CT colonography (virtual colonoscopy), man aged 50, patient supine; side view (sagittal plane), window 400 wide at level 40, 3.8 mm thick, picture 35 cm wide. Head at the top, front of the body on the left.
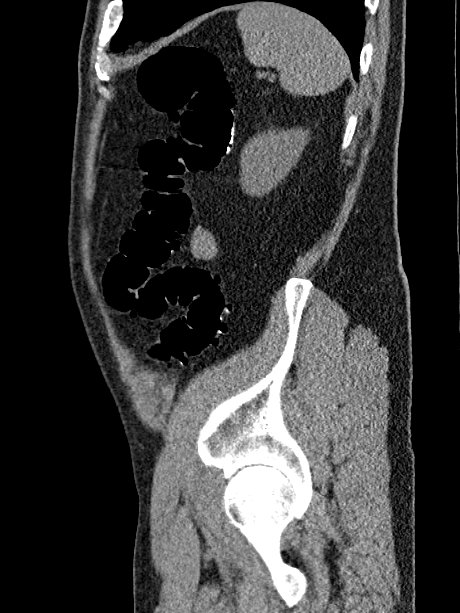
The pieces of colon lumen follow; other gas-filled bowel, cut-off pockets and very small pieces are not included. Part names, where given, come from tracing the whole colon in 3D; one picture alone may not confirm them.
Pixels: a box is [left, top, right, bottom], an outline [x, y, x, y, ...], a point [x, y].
The plane lies 11 cm left of the midline. The open lumen of the colon shows in 2 places.
Stretch from the sigmoid colon to the descending colon at outline [148, 192, 184, 194, 187, 226, 173, 227, 177, 235, 161, 239, 178, 246, 163, 262, 146, 264, 147, 275, 136, 286, 127, 285, 126, 292, 137, 302, 149, 282, 175, 269, 200, 270, 213, 284, 218, 277, 217, 317, 224, 328, 209, 337, 216, 343, 209, 340, 196, 352, 182, 348, 185, 361, 169, 352, 161, 356, 157, 347, 173, 323, 194, 330, 188, 315, 200, 292, 185, 304, 178, 293, 175, 301, 163, 294, 164, 305, 154, 315, 141, 313, 137, 305, 113, 305, 105, 294, 108, 265, 118, 255, 128, 258, 121, 250, 123, 236, 138, 233, 139, 213, 157, 212, 144, 204]: 2.5 cm wide, gas-filled, no fluid. Descending colon running into the left colic (splenic) flexure at outline [176, 47, 217, 60, 216, 76, 223, 75, 213, 84, 227, 85, 232, 101, 224, 109, 232, 112, 234, 132, 229, 150, 214, 166, 189, 168, 178, 154, 183, 170, 161, 176, 182, 184, 167, 191, 147, 185, 150, 172, 141, 166, 140, 152, 147, 143, 167, 146, 171, 139, 202, 150, 202, 142, 182, 132, 182, 118, 196, 111, 190, 105, 202, 91, 192, 89, 173, 110, 175, 120, 150, 103, 138, 76, 143, 63]: 4.1 cm wide, under 5% fluid, contrast-tagged, about 240 HU, fluid at [225, 126, 234, 153].